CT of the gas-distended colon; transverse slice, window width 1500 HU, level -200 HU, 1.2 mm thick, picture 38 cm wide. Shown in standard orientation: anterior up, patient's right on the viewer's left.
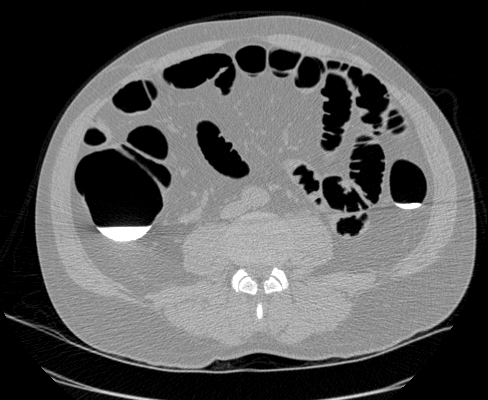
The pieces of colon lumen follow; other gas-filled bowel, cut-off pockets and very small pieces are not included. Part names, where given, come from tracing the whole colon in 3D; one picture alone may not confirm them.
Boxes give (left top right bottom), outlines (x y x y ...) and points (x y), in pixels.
The fluid lies against the posterior wall of the bowel, so the patient is supine.
Height: about 2 cm above the top of the iliac crests. 4 separate pieces of colon lumen.
1. Ascending colon, on the patient's right: (75 149 162 241); 5.5 cm wide; fluid fills about 10%, contrast-tagged, about 2160 HU, up to 14 mm deep, fluid at (99 224 148 241).
2. Ascending colon near the cecum, on the patient's right: outline (123 145 145 159 163 166 169 173 170 178 168 184 166 186 164 185 145 165 138 161 133 154 124 148); 1.0 cm wide; filled with gas.
3. Cecum-ascending junction, on the patient's right: (127 126 167 158); 2.0 cm wide; filled with gas.
4. Descending colon, on the patient's left: (390 160 425 208); 2.8 cm wide; about 10% fluid, tagged bright, near 1580 HU, up to 6 mm deep, fluid at (397 201 420 208).
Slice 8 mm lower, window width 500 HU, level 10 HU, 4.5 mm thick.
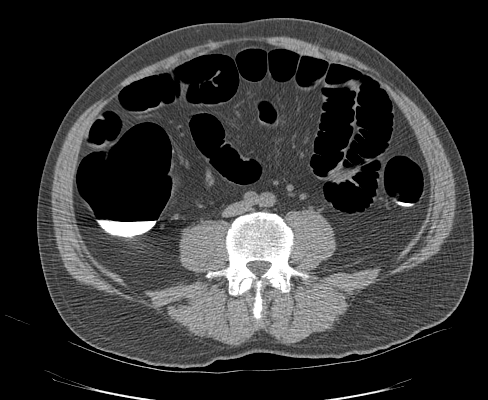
2 separate pieces of colon lumen.
1. Ascending colon near the cecum, on the patient's right: (77 124 170 234); 5.3 cm wide; about 10% fluid, tagged bright, near 1040 HU, up to 13 mm deep, fluid at (100 218 154 234).
2. Descending colon, on the patient's left: (385 157 422 206); 2.5 cm wide; fluid fills about 5%, tagged (470 HU), up to 5 mm deep, fluid at (399 201 412 206).
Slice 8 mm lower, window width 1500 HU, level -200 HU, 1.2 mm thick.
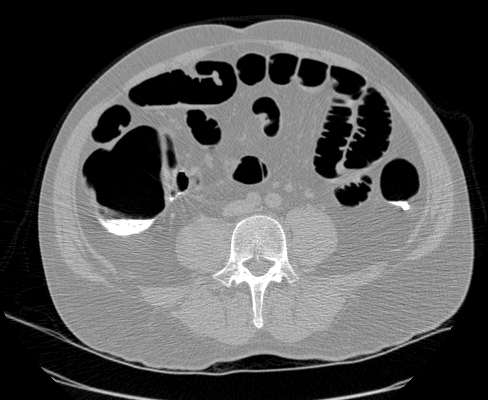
3 separate pieces of colon lumen.
1. Ascending colon near the cecum, on the patient's right: outline (141 126 156 133 158 180 164 205 151 216 146 228 120 235 111 231 112 220 143 216 101 204 83 167 92 153 99 149 111 151 128 132); 5.0 cm wide; fluid fills about 10%, tagged bright, near 900 HU, up to 15 mm deep, fluid at (111 217 152 235).
2. Cecum, on the patient's right: (168 150 174 166); 0.5 cm wide; no fluid.
3. Descending colon near the sigmoid colon, on the patient's left: (381 159 418 209); 2.9 cm wide; 10% of it is fluid, contrast-tagged, about 1450 HU, up to 9 mm deep, fluid at (389 199 407 209).